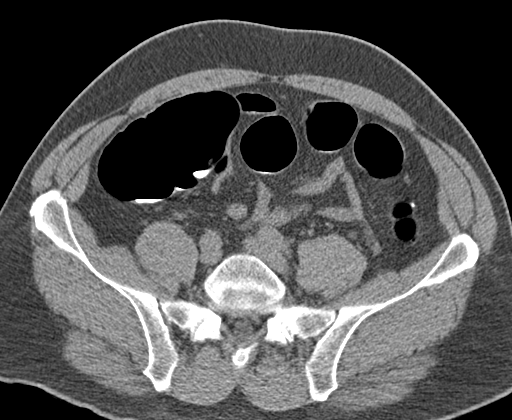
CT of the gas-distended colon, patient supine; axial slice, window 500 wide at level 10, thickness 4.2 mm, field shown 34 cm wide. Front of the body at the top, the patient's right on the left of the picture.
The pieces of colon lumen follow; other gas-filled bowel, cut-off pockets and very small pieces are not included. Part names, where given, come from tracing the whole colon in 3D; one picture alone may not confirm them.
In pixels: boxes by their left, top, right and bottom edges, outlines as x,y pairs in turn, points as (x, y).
The slice lies about 4 cm below the top of the iliac crests. Colon lumen: 5 pieces.
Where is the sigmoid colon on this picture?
Near the midline, (l=241, t=117, r=295, b=170), 3.4 cm wide, gas-filled, no fluid; on the patient's left, (l=310, t=103, r=355, b=149), 2.5 cm wide, no fluid; on the patient's left, (l=355, t=125, r=401, b=167), 2.6 cm wide, gas-filled, no fluid.
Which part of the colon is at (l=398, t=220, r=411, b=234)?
Sigmoid-descending junction, 0.8 cm wide, gas-filled, no fluid.
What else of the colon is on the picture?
Stretch from the ascending colon to the cecum, on the patient's right, outline (212,92,229,96,235,102,237,114,220,155,217,158,212,154,202,168,190,173,193,184,173,184,167,195,153,202,131,201,103,184,100,162,119,134,138,120,148,121,149,115,169,102,195,94,208,101), 4.8 cm wide, under 5% fluid, tagged bright, near 460 HU, up to 3 mm deep, fluid at (l=131, t=198, r=159, b=202).